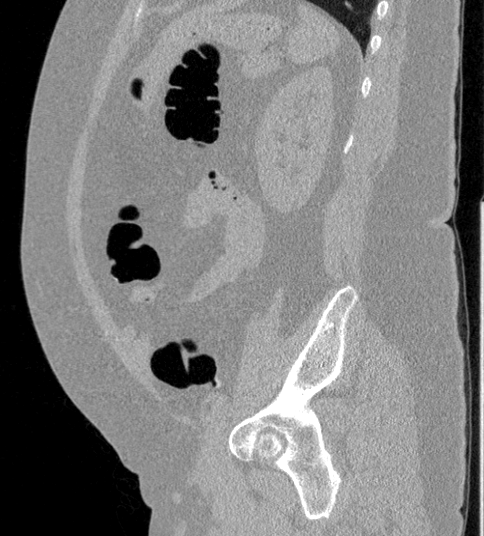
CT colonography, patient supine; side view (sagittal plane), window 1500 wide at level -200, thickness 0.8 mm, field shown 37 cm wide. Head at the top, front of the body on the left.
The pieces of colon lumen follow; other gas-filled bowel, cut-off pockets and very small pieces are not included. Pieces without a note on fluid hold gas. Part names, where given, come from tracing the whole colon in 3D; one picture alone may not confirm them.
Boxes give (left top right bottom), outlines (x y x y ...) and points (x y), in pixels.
The plane lies 7 cm left of the midline. Colon lumen: 4 pieces.
1. Colonic loop: (107 223 159 282); 2.4 cm wide.
2. Colonic loop: (120 206 137 219); 1.0 cm wide.
3. Colonic loop: outline (170 343 178 345 183 368 187 374 189 373 190 359 203 355 212 359 215 367 212 377 214 384 209 378 204 383 190 383 186 387 177 387 159 378 152 369 151 360 155 351); 2.3 cm wide.
4. Colonic loop: (165 46 219 142); 3.1 cm wide.